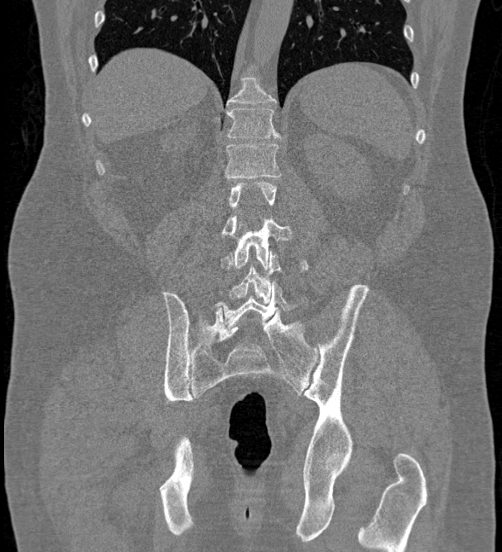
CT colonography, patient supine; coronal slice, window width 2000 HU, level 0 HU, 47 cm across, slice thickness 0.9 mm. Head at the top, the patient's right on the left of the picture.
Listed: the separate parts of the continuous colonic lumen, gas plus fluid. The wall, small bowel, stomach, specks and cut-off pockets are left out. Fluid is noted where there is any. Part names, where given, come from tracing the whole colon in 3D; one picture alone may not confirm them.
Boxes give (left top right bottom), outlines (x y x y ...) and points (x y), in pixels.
Colon lumen: one piece.
Rectum, near the midline, at (229 392 270 470): 3.2 cm wide.